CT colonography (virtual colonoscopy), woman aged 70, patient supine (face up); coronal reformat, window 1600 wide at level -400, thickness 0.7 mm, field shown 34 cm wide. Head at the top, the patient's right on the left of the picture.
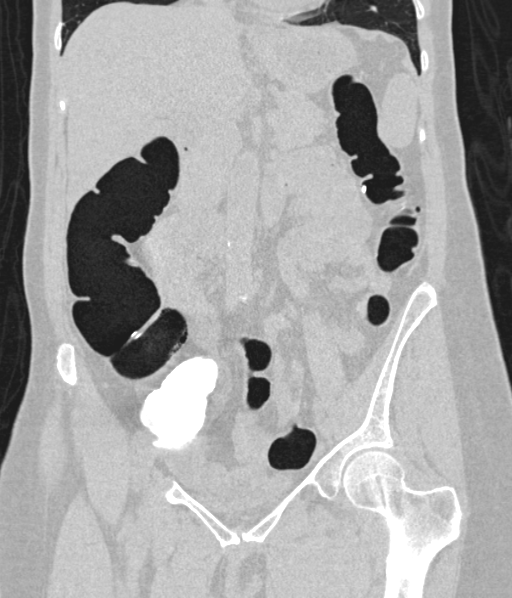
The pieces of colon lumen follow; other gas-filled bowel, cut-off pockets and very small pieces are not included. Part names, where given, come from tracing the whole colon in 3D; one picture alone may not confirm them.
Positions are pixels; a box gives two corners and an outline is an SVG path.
The open lumen of the colon shows in 9 places.
| Part | Side | Place | Width | Content |
| --- | --- | --- | --- | --- |
| ascending colon near the right colic (hepatic) flexure | on the patient's right | outline M159 137L170 141L177 154L178 172L174 186L167 190L168 200L161 212L152 216L149 230L136 240L128 241L115 232L110 236L111 241L124 247L128 255L123 262L143 272L159 299L158 307L122 347L136 340V335L143 333L163 310H180L186 334L184 342L172 345L162 365L148 375L131 377L117 370L111 354L94 349L76 325L73 306L91 298L72 291L67 236L80 199L91 191L99 194L98 181L122 160L134 158L147 164L142 150Z | 4.2 cm | almost all gas |
| cecum | on the patient's right | outline M195 357L212 360L217 367L214 387L205 395L201 426L192 443L184 449L156 446L153 444L158 436L141 417L145 400L162 387L176 367Z | 3.7 cm | fluid-filled, almost no gas, tagged (1670 HU) |
| sigmoid colon | near the midline | x1=245 y1=340 x2=270 y2=370 | 1.5 cm | filled with gas |
| sigmoid colon | near the midline | x1=248 y1=377 x2=269 y2=407 | 1.3 cm | gas only |
| sigmoid colon | near the midline | x1=269 y1=427 x2=315 y2=468 | 2.1 cm | gas only |
| descending colon running into the left colic (splenic) flexure | on the patient's left | outline M345 75L350 77L351 83L362 84L369 92L375 109L377 138L395 158L398 169L394 175L402 179L392 187L394 192H401L395 198L372 201L363 182L374 175L355 173L352 160L358 158L357 154L350 155L340 144L337 119L341 113L335 106L333 86Z | 2.5 cm | gas only |
| sigmoid colon | on the patient's left | x1=368 y1=295 x2=388 y2=324 | 1.3 cm | filled with gas |
| junction of the sigmoid and descending colon | on the patient's left | x1=378 y1=227 x2=416 y2=270 | 2.0 cm | gas-filled, no fluid |
| junction of the sigmoid and descending colon | on the patient's left | x1=391 y1=216 x2=414 y2=224 | 0.6 cm | gas only |